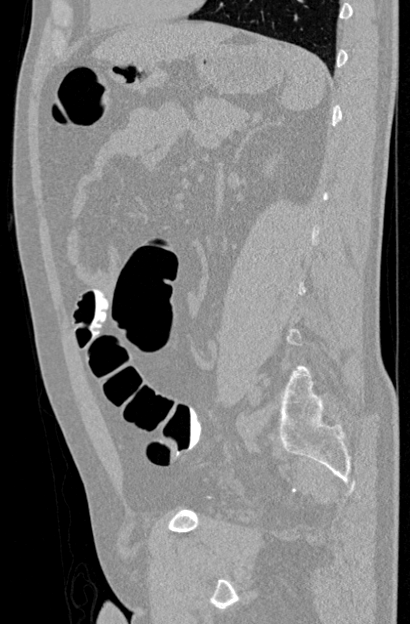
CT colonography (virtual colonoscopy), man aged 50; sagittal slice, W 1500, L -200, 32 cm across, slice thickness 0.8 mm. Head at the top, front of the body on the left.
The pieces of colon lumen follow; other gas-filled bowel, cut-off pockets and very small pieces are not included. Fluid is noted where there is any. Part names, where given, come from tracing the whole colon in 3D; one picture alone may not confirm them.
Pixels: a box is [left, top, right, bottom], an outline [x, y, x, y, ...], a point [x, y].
Patient supine (lying on the back): fluid settles along the back wall.
The plane lies 4 cm left of the midline. Colon lumen: 8 pieces.
1. Transverse colon: [52, 106, 66, 122]; 0.6 cm wide.
2. Transverse colon: [58, 68, 103, 124]; 3.1 cm wide.
3. Sigmoid colon: [89, 336, 127, 376]; 2.5 cm wide.
4. Sigmoid colon: outline [128, 367, 132, 367, 135, 370, 141, 381, 136, 389, 118, 406, 106, 396, 104, 384, 110, 378]; 2.1 cm wide.
5. Sigmoid colon: [112, 246, 177, 350]; 4.4 cm wide.
6. Sigmoid colon: outline [145, 385, 154, 392, 155, 396, 160, 396, 173, 402, 165, 416, 150, 430, 138, 426, 134, 421, 129, 421, 124, 417, 126, 407, 136, 396, 137, 392]; 2.6 cm wide.
7. Sigmoid colon: [147, 443, 169, 464]; 1.5 cm wide.
8. Sigmoid colon: outline [178, 405, 193, 409, 197, 423, 199, 424, 199, 437, 197, 438, 195, 445, 191, 448, 182, 448, 179, 450, 177, 441, 170, 435, 164, 434, 163, 431, 175, 414]; 2.3 cm wide; about 30% fluid, tagged bright, near 780 HU, up to 10 mm deep, fluid at [187, 408, 199, 448].